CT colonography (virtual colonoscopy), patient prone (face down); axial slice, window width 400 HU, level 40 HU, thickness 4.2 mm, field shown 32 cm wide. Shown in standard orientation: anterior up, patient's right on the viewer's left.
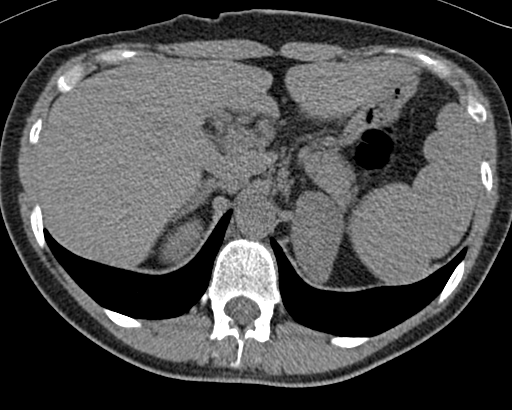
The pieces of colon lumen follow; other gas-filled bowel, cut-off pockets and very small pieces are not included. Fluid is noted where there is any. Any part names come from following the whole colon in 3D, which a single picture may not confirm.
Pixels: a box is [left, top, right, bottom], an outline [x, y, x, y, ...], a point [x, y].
Height: about 16 cm above the iliac crests. One piece of colon lumen.
1. Splenic flexure, on the patient's left: [361, 133, 387, 165]; 1.1 cm wide.